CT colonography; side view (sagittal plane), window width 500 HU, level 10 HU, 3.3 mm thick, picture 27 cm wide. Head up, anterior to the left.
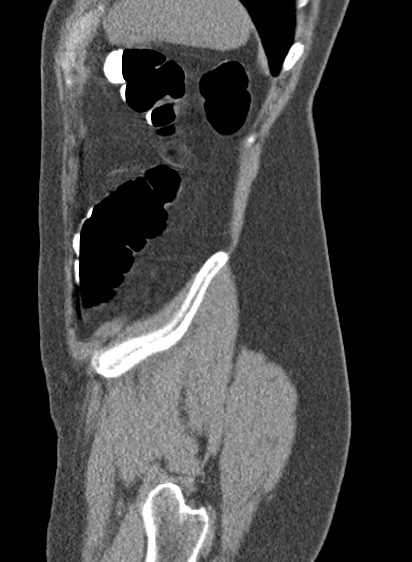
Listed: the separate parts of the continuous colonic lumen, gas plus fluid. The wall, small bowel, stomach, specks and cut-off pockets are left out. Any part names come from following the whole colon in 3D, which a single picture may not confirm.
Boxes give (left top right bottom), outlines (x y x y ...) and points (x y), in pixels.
Position: prone (lying on the front), as the fluid layers on the front side.
The plane lies 11 cm left of the midline. 4 separate pieces of colon lumen.
| Part | Place | Width | Content |
| --- | --- | --- | --- |
| transverse colon | outline (160 167 173 170 178 180 173 195 161 204 165 215 162 228 151 236 140 231 144 240 137 250 124 242 122 246 130 252 128 268 119 272 117 285 107 287 107 296 87 301 75 273 75 262 81 259 75 251 75 236 82 233 95 207 127 182 142 179 155 193 147 173) | 3.1 cm | under 5% fluid, contrast-tagged, about 760 HU, up to 5 mm deep, fluid at (74 234 81 251) and (75 260 80 280) |
| left colic (splenic) flexure | (105 50 183 110) | 2.5 cm | fluid fills about 20%, contrast-tagged, about 990 HU, up to 15 mm deep, fluid at (105 50 127 95) |
| transverse colon near the left colic (splenic) flexure | (147 106 173 124) | 1.1 cm | about 15% fluid, tagged (600 HU), up to 4 mm deep, fluid at (147 112 152 122) |
| descending colon near the left colic (splenic) flexure | (201 63 248 130) | 2.6 cm | no fluid |